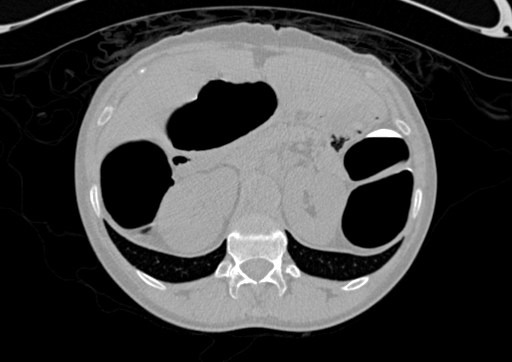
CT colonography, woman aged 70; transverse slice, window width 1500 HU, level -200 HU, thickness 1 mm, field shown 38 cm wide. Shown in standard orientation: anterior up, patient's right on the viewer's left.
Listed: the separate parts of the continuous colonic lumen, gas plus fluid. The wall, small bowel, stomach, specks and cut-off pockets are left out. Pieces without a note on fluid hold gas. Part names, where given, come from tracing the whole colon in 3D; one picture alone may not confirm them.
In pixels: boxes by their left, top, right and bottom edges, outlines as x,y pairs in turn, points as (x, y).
The fluid lies against the anterior wall of the bowel, so the patient is prone (lying on the front).
Level: about 13 cm above the iliac crests. 4 separate pieces of colon lumen.
Hepatic flexure, on the patient's right, at (l=101, t=141, r=173, b=227): 5.0 cm wide. Transverse colon, on the patient's right, at (l=167, t=80, r=276, b=150): 4.3 cm wide. Descending colon running into the left colic (splenic) flexure, on the patient's left, at (l=342, t=170, r=412, b=247): 4.4 cm wide. Left colic (splenic) flexure, on the patient's left, at outline (382,129,398,134,397,137,403,140,407,147,407,158,367,177,352,179,344,164,347,151,355,144,369,138,369,134): 2.8 cm wide, 10% of it is fluid, tagged bright, near 1040 HU, up to 7 mm deep, fluid at (l=369, t=129, r=398, b=137).
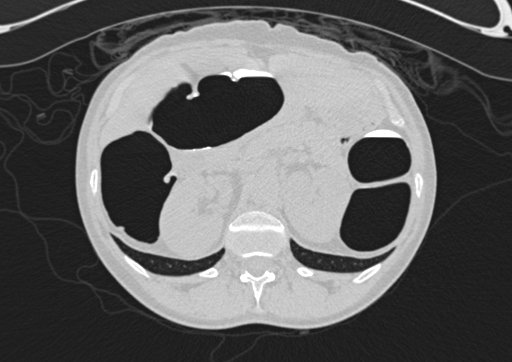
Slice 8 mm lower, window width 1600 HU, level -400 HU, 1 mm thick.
4 separate pieces of colon lumen.
Hepatic flexure, on the patient's right, at (l=101, t=131, r=175, b=242): 4.7 cm wide. Transverse colon, on the patient's right, at (l=152, t=65, r=283, b=148): 4.4 cm wide, about 5% fluid, contrast-tagged, about 790 HU, up to 10 mm deep, fluid at (l=239, t=65, r=270, b=77). Descending colon running into the left colic (splenic) flexure, on the patient's left, at (l=340, t=183, r=409, b=250): 4.3 cm wide. Left colic (splenic) flexure, on the patient's left, at (l=348, t=130, r=410, b=181): 3.6 cm wide, about 10% fluid, tagged bright, near 1040 HU, up to 6 mm deep, fluid at (l=367, t=130, r=396, b=137).
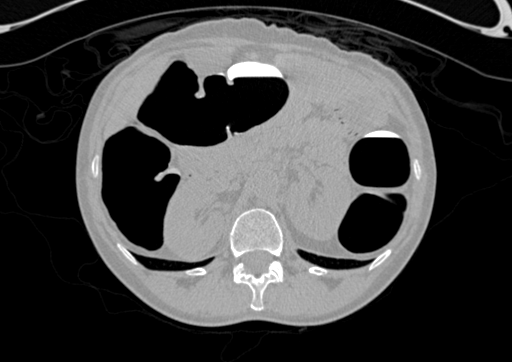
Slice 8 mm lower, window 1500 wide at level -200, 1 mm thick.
The open lumen of the colon shows in 4 places.
Hepatic flexure, on the patient's right, at (l=102, t=127, r=179, b=249): 4.2 cm wide. Transverse colon, on the patient's right, at (l=138, t=61, r=287, b=145): 4.0 cm wide, fluid fills about 10%, tagged (940 HU), up to 13 mm deep, fluid at (l=226, t=63, r=283, b=79). Descending colon near the left colic (splenic) flexure, on the patient's left, at (l=338, t=194, r=405, b=252): 3.9 cm wide. Transverse colon near the left colic (splenic) flexure, on the patient's left, at (l=349, t=131, r=409, b=186): 4.0 cm wide, 5% of it is fluid, tagged (1030 HU), up to 5 mm deep, fluid at (l=367, t=131, r=395, b=137).